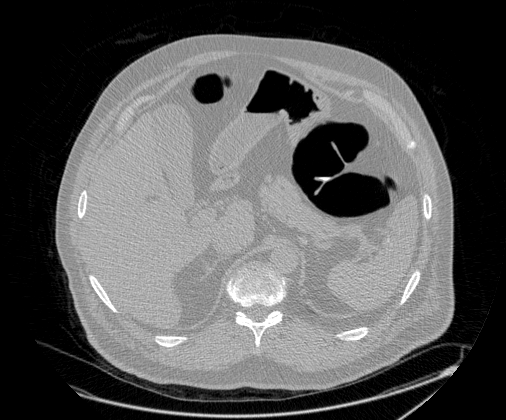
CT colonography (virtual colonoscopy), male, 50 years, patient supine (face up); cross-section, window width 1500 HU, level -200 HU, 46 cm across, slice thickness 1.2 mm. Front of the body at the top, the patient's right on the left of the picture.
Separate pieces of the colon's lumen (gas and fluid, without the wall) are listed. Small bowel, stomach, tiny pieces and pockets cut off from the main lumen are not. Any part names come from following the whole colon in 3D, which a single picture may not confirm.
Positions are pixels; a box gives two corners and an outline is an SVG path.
The slice lies about 20 cm above the top of the iliac crests. Colon lumen: 2 pieces.
Transverse colon, on the patient's right, at x1=193 y1=74 x2=222 y2=102: 2.5 cm wide, filled with gas. Splenic flexure running into the transverse colon, on the patient's left, at outline M329 123L362 126L367 142L352 160L345 161L331 140L343 167L332 175H315L312 178L321 183L313 195L327 182L354 173L385 185L387 204L358 215L338 216L319 208L304 192L293 174L295 150L315 128Z: 3.9 cm wide, gas-filled; some tagged residue lies along the wall.